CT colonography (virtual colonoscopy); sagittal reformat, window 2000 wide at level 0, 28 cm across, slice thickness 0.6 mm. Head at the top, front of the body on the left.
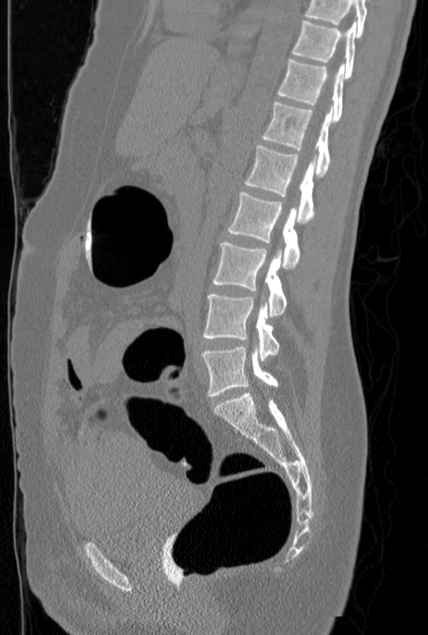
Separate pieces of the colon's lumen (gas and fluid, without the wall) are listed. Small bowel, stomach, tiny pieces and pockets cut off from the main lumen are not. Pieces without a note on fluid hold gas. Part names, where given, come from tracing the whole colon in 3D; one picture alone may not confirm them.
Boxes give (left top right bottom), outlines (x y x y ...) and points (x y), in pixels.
The fluid lies against the anterior wall of the bowel, so the patient is prone (lying on the front).
The plane lies in the midline. Colon lumen: 5 pieces.
Transverse colon at (85 186 172 286): 5.3 cm wide, about 5% fluid, tagged (600 HU), up to 6 mm deep, fluid at (85 217 93 271). Sigmoid colon at (123 328 184 381): 2.6 cm wide. Sigmoid colon at outline (131 398 156 399 178 407 198 425 211 450 205 481 198 484 189 479 187 471 192 469 192 465 186 456 174 461 161 450 150 447 130 421 127 404): 3.0 cm wide. Rectum at outline (267 472 279 477 290 504 289 530 276 553 246 564 221 565 207 574 194 570 182 576 165 575 160 569 165 541 174 533 180 534 202 512 214 488): 5.3 cm wide, fluid fills about 5%, tagged bright, near 720 HU, up to 16 mm deep, fluid at (160 533 184 576). Rectum near the sigmoid colon at outline (233 454 245 454 253 457 254 459 261 462 263 466 257 466 256 468 241 471 239 470 236 472 230 472 226 475 221 475 221 467 223 462 227 456): 1.1 cm wide.